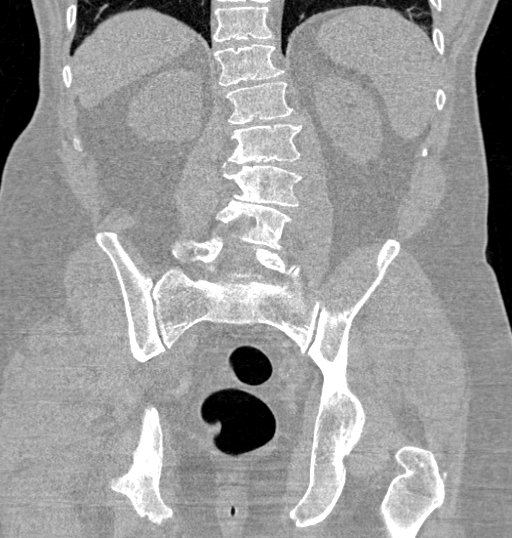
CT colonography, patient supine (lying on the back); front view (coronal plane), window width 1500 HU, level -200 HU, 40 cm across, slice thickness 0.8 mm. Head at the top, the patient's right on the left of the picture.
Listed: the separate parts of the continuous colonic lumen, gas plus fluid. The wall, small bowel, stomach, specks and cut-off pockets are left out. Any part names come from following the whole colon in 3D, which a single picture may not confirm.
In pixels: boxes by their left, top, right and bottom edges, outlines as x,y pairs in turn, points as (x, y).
Colon lumen: 2 pieces.
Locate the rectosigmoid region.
Near the midline, (l=230, t=346, r=271, b=384), 2.6 cm wide, filled with gas.
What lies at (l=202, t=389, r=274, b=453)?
Rectum, 4.0 cm wide, filled with gas.